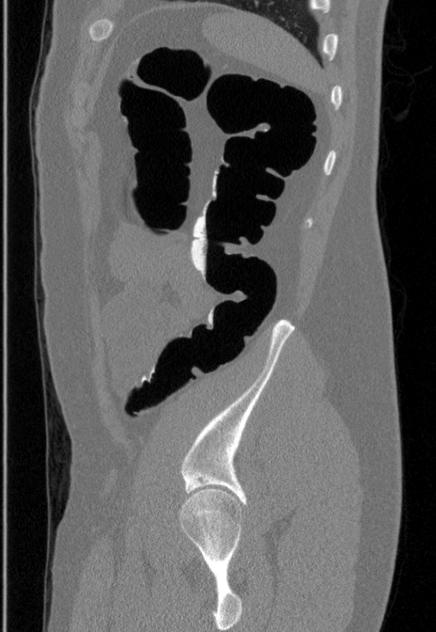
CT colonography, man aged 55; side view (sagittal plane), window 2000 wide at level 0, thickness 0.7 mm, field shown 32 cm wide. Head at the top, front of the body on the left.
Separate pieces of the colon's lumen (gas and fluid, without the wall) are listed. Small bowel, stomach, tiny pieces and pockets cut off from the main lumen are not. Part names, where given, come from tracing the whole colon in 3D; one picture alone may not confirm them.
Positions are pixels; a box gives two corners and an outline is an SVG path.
The fluid lies against the anterior wall of the bowel, so the patient is prone.
The plane lies 11 cm left of the midline. Colon lumen: 3 pieces.
Transverse colon near the left colic (splenic) flexure at x1=120 y1=82 x2=190 y2=228: 3.9 cm wide, gas only. Descending colon near the sigmoid colon at outline M235 74L299 90L315 115L310 133L315 142L304 164L285 176L264 168L283 187L274 198L254 196L275 208L270 222L259 226L260 238L253 244L244 235L239 244L214 243L227 256L265 262L275 277L273 302L253 332L242 337L234 357L207 371L193 365L194 378L130 414L126 406L134 389L152 382L169 343L191 339L202 324L212 330L211 308L248 297L239 289L217 290L190 253L196 221L205 204L217 199L213 177L231 165L224 159L227 141L253 139L271 128L262 121L227 133L212 117L210 88L223 75Z: 4.0 cm wide, fluid fills about 5%, tagged (830 HU), up to 15 mm deep, fluid at x1=212 y1=176 x2=217 y2=196, x1=190 y1=203 x2=209 y2=279 and x1=208 y1=308 x2=215 y2=323. Left colic (splenic) flexure at x1=134 y1=48 x2=209 y2=100: 3.3 cm wide, a trace of fluid.